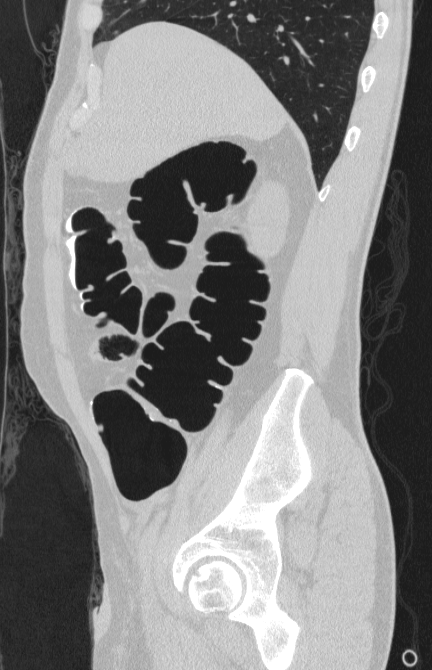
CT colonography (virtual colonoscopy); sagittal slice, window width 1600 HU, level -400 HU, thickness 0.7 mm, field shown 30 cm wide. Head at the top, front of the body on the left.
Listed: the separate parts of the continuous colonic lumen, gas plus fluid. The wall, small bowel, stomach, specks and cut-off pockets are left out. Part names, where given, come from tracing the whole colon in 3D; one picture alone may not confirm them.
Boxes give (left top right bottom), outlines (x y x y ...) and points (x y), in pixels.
Patient prone: fluid settles along the front wall.
The plane lies 8 cm right of the midline. The open lumen of the colon shows in 5 places.
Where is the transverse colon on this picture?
Outline (87 207 100 213 113 228 106 243 117 240 125 260 124 267 104 279 108 281 125 271 130 282 119 294 132 286 141 294 134 333 107 318 104 310 96 315 87 313 84 305 92 300 83 294 95 287 89 283 78 288 71 283 72 258 66 223 71 214), 3.0 cm wide, fluid fills about 10%, tagged bright, near 780 HU, fluid at (66 214 79 286); transverse colon running into the right colic (hepatic) flexure, outline (220 141 243 149 241 162 253 162 253 177 239 201 233 202 235 195 229 193 224 206 214 211 205 210 204 201 196 203 190 183 183 179 186 200 197 216 196 227 189 242 166 240 168 244 184 247 185 254 177 266 162 267 133 227 141 221 130 217 128 206 132 199 141 202 142 197 131 195 132 185 184 150), 3.8 cm wide, gas-filled, no fluid; outline (159 293 164 293 172 297 174 303 173 308 166 311 167 316 157 331 149 336 146 336 143 333 144 313 148 302), 1.6 cm wide, gas only.
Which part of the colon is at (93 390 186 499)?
Cecum, 4.9 cm wide, gas only.
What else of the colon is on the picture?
Ascending colon near the cecum, outline (219 232 241 238 262 265 256 271 267 278 266 298 248 302 265 312 256 320 256 337 240 338 251 348 241 364 216 357 231 370 230 381 207 379 221 397 212 403 209 422 189 431 129 381 145 385 136 371 153 367 144 361 143 349 153 343 163 350 157 338 176 322 188 322 211 341 190 309 198 296 217 300 197 288 204 268 231 264 207 258 206 242), 4.2 cm wide, filled with gas.